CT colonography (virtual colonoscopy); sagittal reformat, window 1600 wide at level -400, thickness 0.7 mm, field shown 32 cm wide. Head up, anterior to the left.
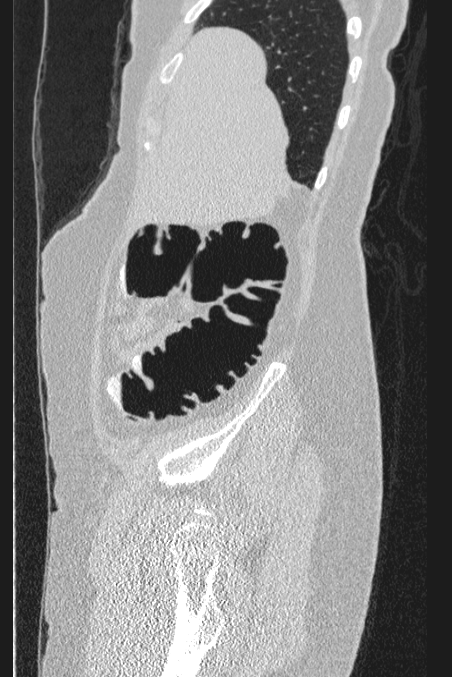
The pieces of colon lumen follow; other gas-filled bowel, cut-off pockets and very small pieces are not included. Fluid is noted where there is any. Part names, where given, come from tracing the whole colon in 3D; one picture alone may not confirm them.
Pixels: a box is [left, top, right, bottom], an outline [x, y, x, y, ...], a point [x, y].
The fluid lies against the front wall of the bowel, so the patient is prone (lying on the front).
The plane lies 10 cm right of the midline. The open lumen of the colon shows in 2 places.
1. Ascending colon near the cecum: outline [252, 287, 279, 296, 256, 345, 260, 354, 250, 355, 251, 364, 243, 362, 240, 377, 226, 372, 234, 381, 228, 389, 217, 382, 213, 389, 219, 394, 205, 402, 195, 391, 185, 392, 182, 397, 194, 406, 181, 404, 185, 413, 158, 419, 152, 410, 142, 416, 115, 406, 106, 381, 118, 373, 132, 379, 132, 372, 147, 390, 154, 389, 154, 380, 132, 364, 138, 353, 166, 351, 166, 342, 153, 336, 191, 329, 193, 319, 209, 322, 216, 305, 231, 321, 252, 327, 246, 315, 224, 302, 237, 294, 260, 302]; 4.4 cm wide; 5% of it is fluid, tagged (290 HU), up to 14 mm deep, fluid at [152, 335, 168, 341], [132, 353, 143, 372] and [106, 373, 125, 412].
2. Transverse colon running into the right colic (hepatic) flexure: [120, 221, 286, 301]; 3.5 cm wide; under 5% fluid, tagged bright, near 360 HU, up to 6 mm deep, fluid at [120, 264, 127, 288].